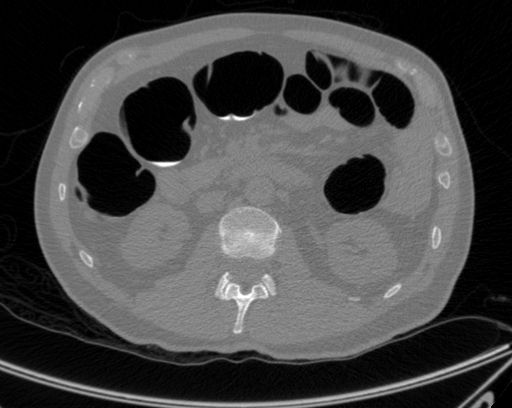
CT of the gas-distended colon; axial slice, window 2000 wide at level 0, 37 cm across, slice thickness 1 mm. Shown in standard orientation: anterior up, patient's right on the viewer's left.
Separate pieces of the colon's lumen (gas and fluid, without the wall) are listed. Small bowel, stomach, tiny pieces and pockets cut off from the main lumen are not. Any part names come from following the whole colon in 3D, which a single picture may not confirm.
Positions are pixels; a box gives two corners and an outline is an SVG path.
Position: supine, as the fluid layers on the back side.
The slice lies about 9 cm above the iliac crests. Colon lumen: 4 pieces.
Loop of colon, on the patient's right, at x1=78 y1=133 x2=154 y2=215: 3.9 cm wide, gas only. Loop of colon, on the patient's right, at x1=124 y1=78 x2=194 y2=166: 4.1 cm wide, a little fluid, contrast-tagged, about 820 HU, up to 5 mm deep, fluid at x1=151 y1=160 x2=179 y2=166. Loop of colon, near the midline, at x1=194 y1=52 x2=282 y2=120: 4.2 cm wide, fluid fills about 5%, contrast-tagged, about 600 HU, up to 6 mm deep, fluid at x1=219 y1=113 x2=251 y2=120. Loop of colon, on the patient's left, at x1=324 y1=155 x2=384 y2=212: 3.5 cm wide, no fluid.